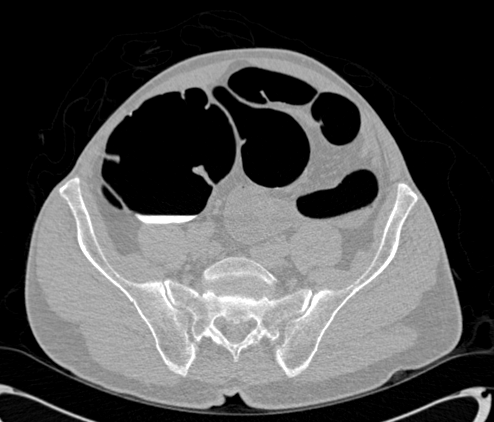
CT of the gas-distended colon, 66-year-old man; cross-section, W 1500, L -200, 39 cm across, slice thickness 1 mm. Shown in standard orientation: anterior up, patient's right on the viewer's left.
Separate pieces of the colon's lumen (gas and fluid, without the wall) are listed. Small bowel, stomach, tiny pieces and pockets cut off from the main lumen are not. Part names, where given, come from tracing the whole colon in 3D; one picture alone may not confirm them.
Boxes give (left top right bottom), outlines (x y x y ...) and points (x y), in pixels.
Position: supine (face up), as the fluid layers on the posterior side.
The slice lies about 6 cm below the iliac crests. Colon lumen: 3 pieces.
1. Loop of colon, on the patient's right: (102 88 235 222); 6.2 cm wide; 5% of it is fluid, tagged bright, near 780 HU, up to 9 mm deep, fluid at (136 212 196 222).
2. Loop of colon, on the patient's right: (103 187 121 208); 0.5 cm wide; gas-filled, no fluid.
3. Loop of colon, near the midline: outline (216 87 223 87 251 108 285 113 299 125 309 153 302 171 291 182 266 186 246 174 241 148 247 139 241 138 231 114 214 96); 5.0 cm wide; filled with gas.